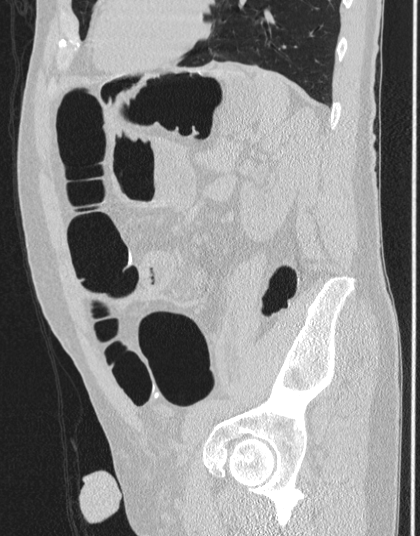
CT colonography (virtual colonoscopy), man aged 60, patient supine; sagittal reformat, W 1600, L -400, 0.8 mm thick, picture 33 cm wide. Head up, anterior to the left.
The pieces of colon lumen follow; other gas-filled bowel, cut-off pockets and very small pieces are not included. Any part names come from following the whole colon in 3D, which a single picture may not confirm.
In pixels: boxes by their left, top, right and bottom edges, outlines as x,y pairs in turn, points as (x, y).
The plane lies 7 cm left of the midline. 9 separate pieces of colon lumen.
1. Transverse colon: (l=57, t=89, r=105, b=179); 3.6 cm wide; no fluid.
2. Transverse colon: (l=67, t=180, r=103, b=205); 1.8 cm wide; gas-filled, no fluid.
3. Transverse colon: (l=68, t=212, r=137, b=296); 4.2 cm wide; gas-filled; some tagged residue lies along the wall.
4. Sigmoid colon: (l=93, t=302, r=107, b=317); 0.9 cm wide; gas-filled, no fluid.
5. Sigmoid colon: (l=95, t=319, r=117, b=340); 1.5 cm wide; no fluid.
6. Sigmoid colon: outline (117,341,125,347,126,352,132,352,137,356,148,373,151,382,150,393,147,400,140,405,134,403,117,381,112,370,115,363,112,361,109,364,107,361,105,351,108,346); 2.4 cm wide; gas only.
7. Left colic (splenic) flexure: (l=124, t=73, r=221, b=138); 4.0 cm wide; gas only.
8. Sigmoid colon: (l=139, t=313, r=213, b=405); 4.7 cm wide; filled with gas.
9. Sigmoid-descending junction: outline (283,266,288,267,294,272,296,282,295,290,293,294,286,299,286,306,281,306,277,311,273,311,267,315,262,311,264,307,262,298,269,288,270,280,280,267); 2.0 cm wide; gas-filled, no fluid.